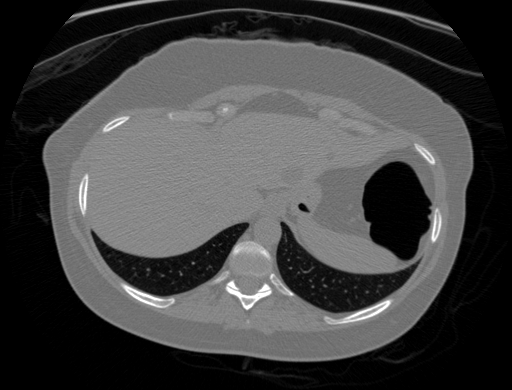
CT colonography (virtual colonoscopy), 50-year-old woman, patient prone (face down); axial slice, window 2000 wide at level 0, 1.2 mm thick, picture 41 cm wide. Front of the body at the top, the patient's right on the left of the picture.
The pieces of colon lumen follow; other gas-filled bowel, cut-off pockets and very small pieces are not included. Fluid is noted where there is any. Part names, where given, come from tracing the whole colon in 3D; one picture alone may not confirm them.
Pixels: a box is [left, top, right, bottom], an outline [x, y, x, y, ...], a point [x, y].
The slice lies about 20 cm above the top of the iliac crests. One piece of colon lumen.
1. Left colic (splenic) flexure, on the patient's left: [363, 162, 430, 259]; 4.9 cm wide.